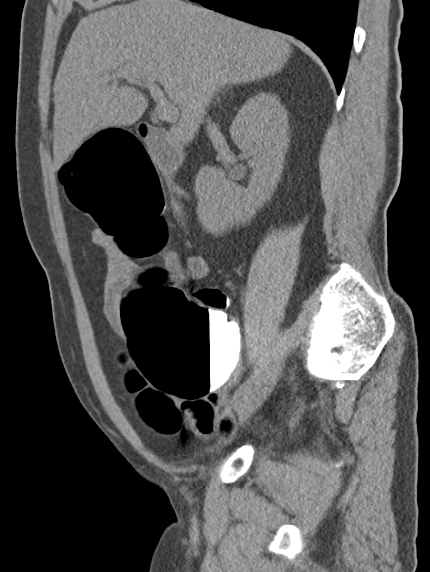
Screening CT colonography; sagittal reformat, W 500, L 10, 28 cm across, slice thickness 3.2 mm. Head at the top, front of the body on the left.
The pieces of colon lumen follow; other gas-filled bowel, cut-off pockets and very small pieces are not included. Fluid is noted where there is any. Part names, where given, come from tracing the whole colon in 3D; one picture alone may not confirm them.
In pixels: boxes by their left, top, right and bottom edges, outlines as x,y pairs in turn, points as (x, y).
Patient supine (face up): fluid settles along the back wall.
The plane lies 5 cm right of the midline. Colon lumen: 4 pieces.
1. Colonic loop: (l=67, t=129, r=165, b=255); 5.2 cm wide.
2. Colonic loop: (l=121, t=290, r=239, b=397); 5.8 cm wide; fluid fills about 20%, tagged (890 HU), up to 22 mm deep, fluid at (l=206, t=309, r=239, b=391).
3. Colonic loop: (l=129, t=375, r=143, b=390); 0.9 cm wide.
4. Colonic loop: (l=139, t=391, r=179, b=430); 1.9 cm wide.